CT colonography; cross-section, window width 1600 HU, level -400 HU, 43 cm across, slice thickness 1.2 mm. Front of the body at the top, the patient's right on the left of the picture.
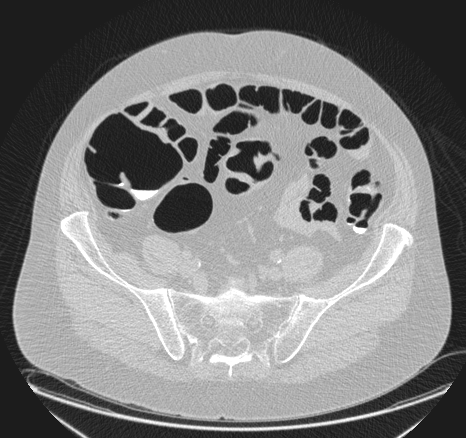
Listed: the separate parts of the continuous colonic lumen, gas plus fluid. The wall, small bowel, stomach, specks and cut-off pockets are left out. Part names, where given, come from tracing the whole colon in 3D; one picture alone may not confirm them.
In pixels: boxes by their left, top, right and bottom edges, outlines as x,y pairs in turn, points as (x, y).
Position: supine (lying on the back), as the fluid layers on the posterior side.
The slice lies about 7 cm below the iliac crests. 6 separate pieces of colon lumen.
| Part | Side | Place | Width | Content |
| --- | --- | --- | --- | --- |
| cecum near the ascending colon | on the patient's right | outline (119,113,169,144,181,159,179,170,144,199,135,195,123,171,118,174,120,182,105,182,130,195,134,204,129,208,101,201,94,182,97,180,90,175,85,161,87,148,93,154,97,152,90,144,95,130,109,116) | 4.6 cm | under 5% fluid, contrast-tagged, about 1060 HU, up to 10 mm deep, fluid at (l=132, t=189, r=157, b=199) |
| sigmoid colon | on the patient's right | (l=154, t=184, r=211, b=231) | 4.0 cm | gas only |
| sigmoid colon | near the midline | (l=226, t=179, r=248, b=193) | 1.2 cm | gas only |
| sigmoid colon | near the midline | outline (255,141,267,143,270,149,264,154,258,150,256,154,252,156,252,162,257,173,262,169,265,163,270,162,272,165,270,174,261,179,254,178,242,170,232,170,227,166,228,159,241,152,241,149,236,146,238,143) | 1.6 cm | gas only |
| sigmoid colon | on the patient's left | outline (353,194,368,194,372,202,377,194,380,195,376,207,366,219,366,229,361,233,356,232,349,224,347,219,354,219,352,224,355,226,360,221,366,219,368,208,365,207,361,209,358,216,352,214,350,212,350,206,352,204,351,195) | 1.4 cm | about 15% fluid, tagged bright, near 990 HU, up to 8 mm deep, fluid at (l=351, t=225, r=366, b=233) |
| sigmoid colon | on the patient's left | outline (363,170,367,171,369,174,367,177,368,181,363,184,358,184,353,188,353,177) | 1.1 cm | gas only |